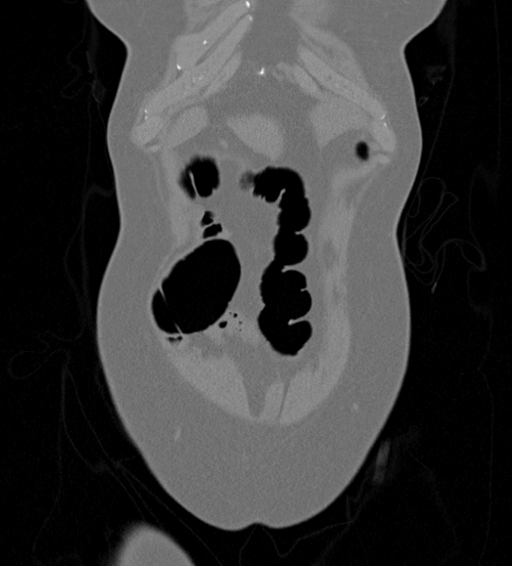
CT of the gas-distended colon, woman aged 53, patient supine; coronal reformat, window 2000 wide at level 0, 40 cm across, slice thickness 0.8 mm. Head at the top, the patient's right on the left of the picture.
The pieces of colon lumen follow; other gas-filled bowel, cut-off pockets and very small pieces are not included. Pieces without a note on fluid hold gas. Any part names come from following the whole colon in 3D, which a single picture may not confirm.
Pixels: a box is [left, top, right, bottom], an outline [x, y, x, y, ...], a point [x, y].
4 separate pieces of colon lumen.
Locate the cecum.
On the patient's right, [153, 240, 239, 333], 5.0 cm wide.
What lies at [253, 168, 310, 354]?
Transverse colon, 3.0 cm wide.
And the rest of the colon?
Transverse colon, on the patient's right, [183, 160, 217, 197], 1.9 cm wide.
Transverse colon, on the patient's left, [357, 143, 366, 158], 0.7 cm wide.